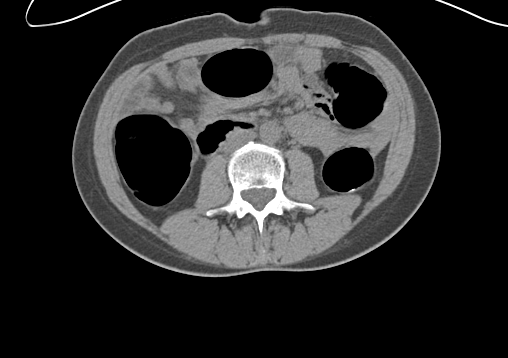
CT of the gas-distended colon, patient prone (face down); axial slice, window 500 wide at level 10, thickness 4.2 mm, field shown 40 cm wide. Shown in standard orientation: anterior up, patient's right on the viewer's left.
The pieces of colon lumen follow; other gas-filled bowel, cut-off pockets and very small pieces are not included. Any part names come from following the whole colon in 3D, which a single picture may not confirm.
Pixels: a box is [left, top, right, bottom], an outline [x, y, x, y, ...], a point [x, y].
Level: about 5 cm above the top of the iliac crests. The open lumen of the colon shows in 4 places.
Ascending colon, on the patient's right, at [116, 116, 190, 203]: 4.5 cm wide, gas only. Transverse colon, near the midline, at [202, 50, 270, 95]: 3.5 cm wide, gas only. Descending colon, on the patient's left, at [324, 148, 371, 190]: 3.0 cm wide, no fluid. Transverse colon, on the patient's left, at [329, 64, 384, 125]: 3.2 cm wide, gas only.